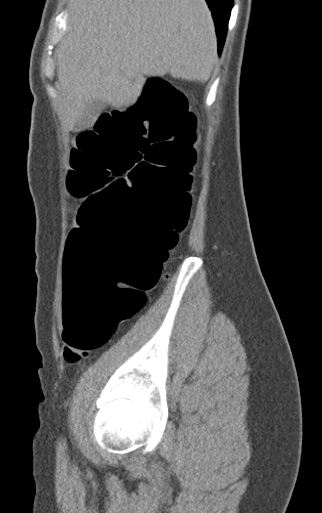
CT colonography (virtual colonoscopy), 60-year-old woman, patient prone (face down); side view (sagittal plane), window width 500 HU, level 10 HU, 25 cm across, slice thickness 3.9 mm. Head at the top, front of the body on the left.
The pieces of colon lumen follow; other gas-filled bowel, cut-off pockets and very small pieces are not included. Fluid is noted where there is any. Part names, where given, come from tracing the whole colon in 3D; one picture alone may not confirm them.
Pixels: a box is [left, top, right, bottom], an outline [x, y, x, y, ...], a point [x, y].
The plane lies 8 cm right of the midline. The open lumen of the colon shows in one place.
Stretch from the hepatic flexure to the cecum at outline [150, 79, 180, 93, 194, 119, 186, 221, 180, 229, 170, 228, 176, 242, 166, 250, 154, 284, 114, 282, 118, 289, 142, 293, 142, 305, 119, 319, 101, 343, 78, 347, 63, 338, 63, 268, 70, 233, 82, 227, 79, 210, 113, 184, 132, 189, 129, 174, 141, 162, 169, 168, 145, 157, 153, 145, 174, 142, 177, 134, 152, 140, 151, 122, 143, 119, 140, 136, 148, 143, 143, 152, 136, 149, 140, 158, 119, 174, 105, 167, 108, 180, 82, 195, 67, 185, 71, 172, 84, 173, 71, 165, 72, 151, 84, 154, 80, 134, 101, 135, 95, 126, 102, 115, 112, 119, 112, 113, 134, 108]: 6.9 cm wide.